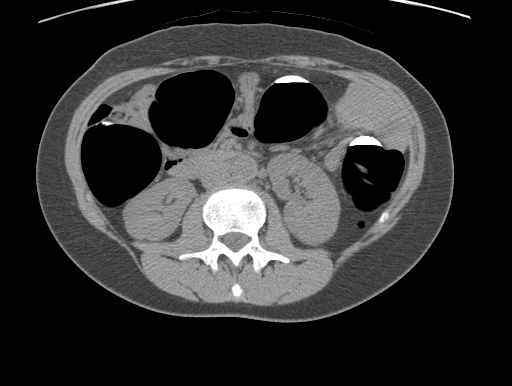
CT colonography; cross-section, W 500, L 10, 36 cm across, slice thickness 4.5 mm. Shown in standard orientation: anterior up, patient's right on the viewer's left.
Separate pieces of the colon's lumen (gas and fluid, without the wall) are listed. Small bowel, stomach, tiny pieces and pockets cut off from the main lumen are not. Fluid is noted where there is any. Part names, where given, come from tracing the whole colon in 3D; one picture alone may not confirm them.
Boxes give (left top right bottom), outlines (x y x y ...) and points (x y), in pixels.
Position: prone, as the fluid layers on the anterior side.
The slice lies about 6 cm above the top of the iliac crests. The open lumen of the colon shows in 5 places.
1. Ascending colon near the right colic (hepatic) flexure, on the patient's right: (82 124 159 204); 4.8 cm wide.
2. Transverse colon near the right colic (hepatic) flexure, on the patient's right: (151 72 232 147); 4.5 cm wide.
3. Transverse colon, on the patient's left: (256 76 323 141); 3.5 cm wide; about 5% fluid, tagged bright, near 1280 HU, up to 6 mm deep, fluid at (276 76 308 84).
4. Descending colon, on the patient's left: outline (359 137 373 138 389 148 390 152 396 151 401 155 402 168 392 189 372 181 370 179 379 173 348 152 351 147 350 144); 1.9 cm wide; 15% of it is fluid, tagged bright, near 1200 HU, fluid at (350 137 389 151).
5. Descending colon, on the patient's left: outline (370 187 382 191 387 195 378 202 364 206 360 202 360 195 363 191); 1.1 cm wide.